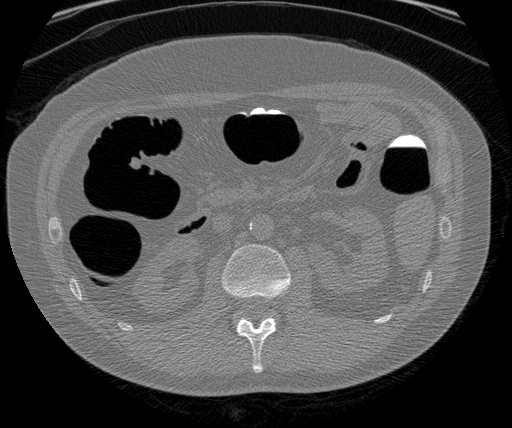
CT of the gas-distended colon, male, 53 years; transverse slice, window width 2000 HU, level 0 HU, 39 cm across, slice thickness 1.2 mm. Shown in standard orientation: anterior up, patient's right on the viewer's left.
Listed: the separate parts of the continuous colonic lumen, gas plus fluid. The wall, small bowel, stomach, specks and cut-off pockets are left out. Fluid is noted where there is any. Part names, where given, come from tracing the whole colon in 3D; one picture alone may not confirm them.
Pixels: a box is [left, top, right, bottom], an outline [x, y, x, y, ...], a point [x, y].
Patient prone (face down): fluid settles along the anterior wall.
Height: about 10 cm above the top of the iliac crests. Colon lumen: 4 pieces.
Loop of colon, on the patient's right, at [70, 216, 140, 275]: 4.3 cm wide. Loop of colon, on the patient's right, at [84, 117, 181, 218]: 4.0 cm wide. Loop of colon, near the midline, at [224, 108, 299, 163]: 3.9 cm wide, fluid fills about 5%, tagged bright, near 1200 HU, up to 8 mm deep, fluid at [238, 108, 283, 117]. Loop of colon, on the patient's left, at [380, 134, 429, 193]: 3.5 cm wide, fluid fills about 20%, tagged bright, near 1560 HU, up to 12 mm deep, fluid at [389, 134, 425, 149].